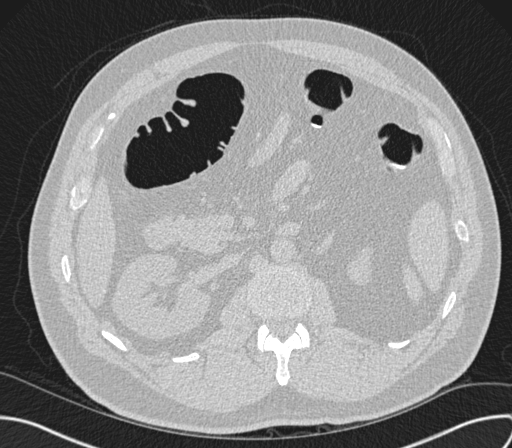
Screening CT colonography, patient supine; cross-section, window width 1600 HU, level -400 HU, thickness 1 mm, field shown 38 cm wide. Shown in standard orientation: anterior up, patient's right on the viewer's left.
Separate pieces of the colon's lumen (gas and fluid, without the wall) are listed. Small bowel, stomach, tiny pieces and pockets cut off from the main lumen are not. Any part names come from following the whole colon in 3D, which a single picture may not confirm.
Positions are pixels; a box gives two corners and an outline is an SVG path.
The slice lies about 10 cm above the iliac crests. The open lumen of the colon shows in 3 places.
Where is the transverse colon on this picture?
Transverse colon running into the hepatic flexure, on the patient's right, outline M215 73L233 77L243 89V97L239 98L241 114L236 124L230 126L233 132L227 143L219 140L216 146L221 156L212 163L208 158L205 168L193 170L178 181L148 188L133 185L126 176L127 149L133 138L140 136L139 127L144 126L150 135L149 121L161 118L170 133L167 112L182 127H187L189 120L178 114L173 105L178 101L194 107L197 102L179 97V85L186 79Z, 4.0 cm wide, filled with gas; on the patient's left, x1=305 y1=70 x2=351 y2=109, 2.2 cm wide, gas only.
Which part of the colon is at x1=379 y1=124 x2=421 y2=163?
Descending colon, 2.0 cm wide, gas, with bright residue at its wall.